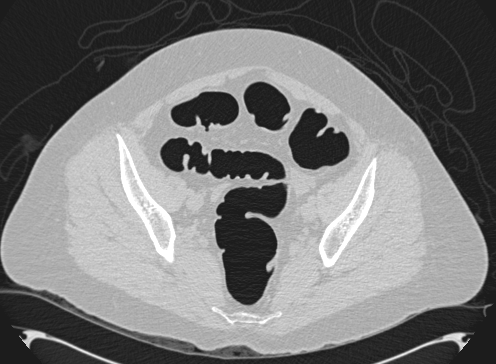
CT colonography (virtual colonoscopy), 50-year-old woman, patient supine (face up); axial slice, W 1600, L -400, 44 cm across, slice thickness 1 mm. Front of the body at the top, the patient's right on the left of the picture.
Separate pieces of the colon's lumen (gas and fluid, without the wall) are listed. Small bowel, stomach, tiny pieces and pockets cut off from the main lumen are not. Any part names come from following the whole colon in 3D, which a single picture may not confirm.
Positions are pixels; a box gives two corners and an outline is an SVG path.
Level: about 9 cm below the iliac crests. 5 separate pieces of colon lumen.
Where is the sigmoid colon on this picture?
On the patient's right, outline M178 138L185 139L189 146L198 143L201 154L207 155L206 161L209 165L215 149L225 153L257 152L278 161L284 175L281 178H267L269 172L265 171L258 178H253L249 173H245L243 177L237 174L231 178L229 173L217 177L209 169L199 172L195 165L189 168L188 153L182 155L183 168L174 170L165 164L161 150L169 140Z, 2.1 cm wide, gas-filled, no fluid; on the patient's right, x1=171 y1=92 x2=237 y2=130, 2.7 cm wide, gas-filled, no fluid; sigmoid colon near the rectum, near the midline, x1=215 y1=183 x2=285 y2=304, 4.4 cm wide, no fluid; near the midline, x1=244 y1=82 x2=289 y2=129, 3.0 cm wide, gas only; sigmoid colon near the descending colon, on the patient's left, x1=289 y1=109 x2=348 y2=168, 2.8 cm wide, no fluid.